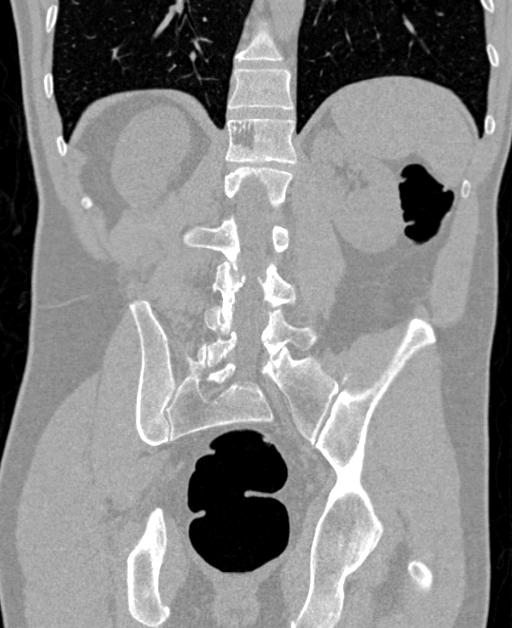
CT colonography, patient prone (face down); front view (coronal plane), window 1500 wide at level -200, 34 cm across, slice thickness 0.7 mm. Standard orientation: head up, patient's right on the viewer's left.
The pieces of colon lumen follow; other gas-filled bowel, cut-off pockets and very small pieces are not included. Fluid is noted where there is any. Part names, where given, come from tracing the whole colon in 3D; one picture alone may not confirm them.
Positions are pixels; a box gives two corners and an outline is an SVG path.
Colon lumen: 2 pieces.
Rectum near the sigmoid colon, near the midline, at x1=188 y1=430 x2=288 y2=571: 5.0 cm wide. Descending colon, on the patient's left, at outline M416 164L422 166L442 186V192H452V201L441 217L435 233L421 242L406 235V227L414 225L415 221L404 219L405 210L402 208L399 188L400 183L407 179L402 175L403 170L408 165Z: 2.7 cm wide.